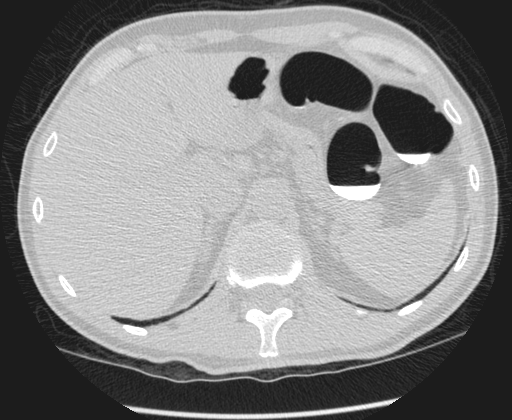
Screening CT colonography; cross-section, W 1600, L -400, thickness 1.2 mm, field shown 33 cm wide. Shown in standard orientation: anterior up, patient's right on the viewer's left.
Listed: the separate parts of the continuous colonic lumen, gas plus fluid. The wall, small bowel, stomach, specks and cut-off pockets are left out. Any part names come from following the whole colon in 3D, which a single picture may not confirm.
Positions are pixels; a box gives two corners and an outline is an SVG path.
The fluid lies against the posterior wall of the bowel, so the patient is supine (lying on the back).
Level: about 13 cm above the top of the iliac crests. The open lumen of the colon shows in 3 places.
1. Transverse colon, on the patient's left: x1=280 y1=52 x2=371 y2=110; 3.1 cm wide; no fluid.
2. Descending colon running into the splenic flexure, on the patient's left: x1=327 y1=123 x2=380 y2=200; 2.8 cm wide; about 20% fluid, tagged bright, near 1140 HU, up to 12 mm deep, fluid at x1=330 y1=182 x2=379 y2=200.
3. Splenic flexure running into the transverse colon, on the patient's left: outline M384 85L423 97L433 105L436 113L444 117L452 132L440 151L433 152L419 163L409 162L398 155L373 111L377 94Z; 3.6 cm wide; about 5% fluid, contrast-tagged, about 1670 HU, up to 8 mm deep, fluid at x1=398 y1=152 x2=432 y2=163.